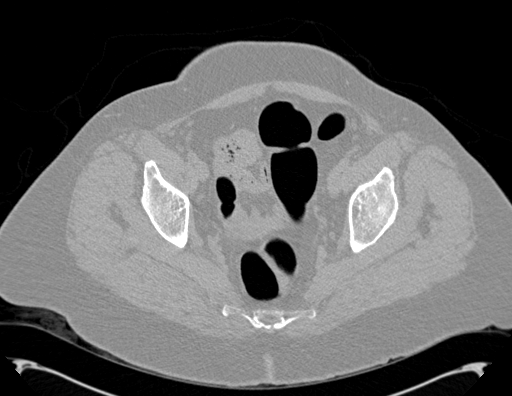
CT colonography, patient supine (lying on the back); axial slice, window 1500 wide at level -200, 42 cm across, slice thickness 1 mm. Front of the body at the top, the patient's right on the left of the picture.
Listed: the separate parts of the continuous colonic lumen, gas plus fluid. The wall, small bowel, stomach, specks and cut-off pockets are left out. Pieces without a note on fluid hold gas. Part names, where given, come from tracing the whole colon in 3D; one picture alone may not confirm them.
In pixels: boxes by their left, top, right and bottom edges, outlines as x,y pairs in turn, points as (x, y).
The slice lies about 11 cm below the iliac crests. 5 separate pieces of colon lumen.
Rectum, near the midline, at (l=241, t=253, r=277, b=299): 2.5 cm wide. Sigmoid colon, on the patient's left, at (l=259, t=102, r=310, b=148): 3.4 cm wide. Upper rectum or lowest sigmoid colon at outline (274,241,282,241,290,247,295,261,295,265,291,272,286,270,280,264,278,264,274,256,266,250,267,245,270,242): 1.6 cm wide. Sigmoid colon near the rectum, on the patient's left, at (l=271, t=148, r=316, b=219): 3.7 cm wide. Sigmoid colon, on the patient's left, at (l=318, t=114, r=343, b=139): 1.6 cm wide.
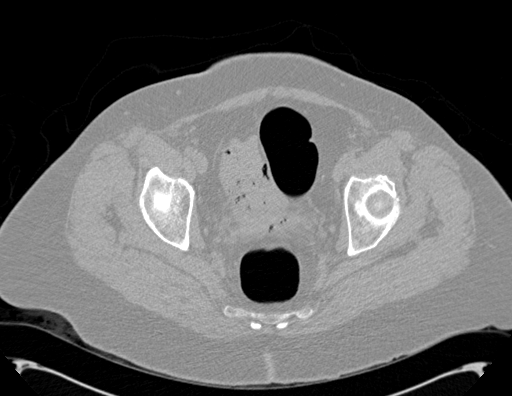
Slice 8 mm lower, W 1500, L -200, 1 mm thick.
2 separate pieces of colon lumen.
Rectum, near the midline, at (l=240, t=250, r=298, b=301): 4.1 cm wide. Sigmoid colon, on the patient's left, at (l=260, t=107, r=317, b=195): 4.0 cm wide.
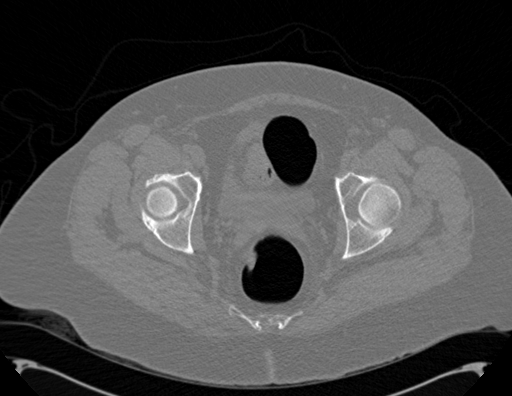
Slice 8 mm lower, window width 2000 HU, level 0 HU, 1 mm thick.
Colon lumen: 2 pieces.
Rectum, near the midline, at (l=242, t=237, r=302, b=301): 4.0 cm wide. Sigmoid colon, on the patient's left, at (l=263, t=116, r=315, b=184): 3.8 cm wide.